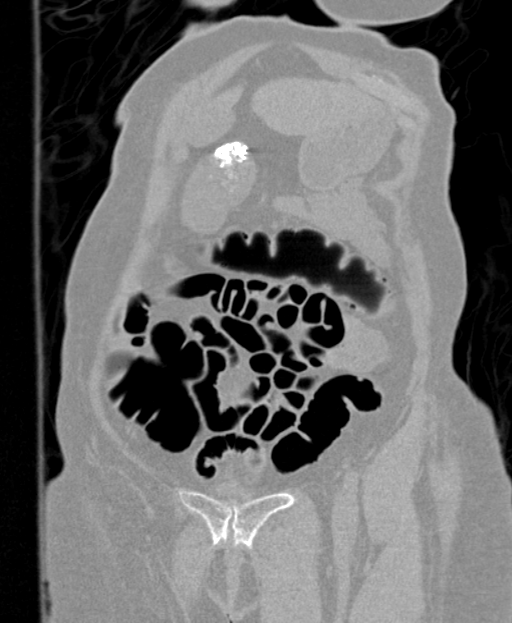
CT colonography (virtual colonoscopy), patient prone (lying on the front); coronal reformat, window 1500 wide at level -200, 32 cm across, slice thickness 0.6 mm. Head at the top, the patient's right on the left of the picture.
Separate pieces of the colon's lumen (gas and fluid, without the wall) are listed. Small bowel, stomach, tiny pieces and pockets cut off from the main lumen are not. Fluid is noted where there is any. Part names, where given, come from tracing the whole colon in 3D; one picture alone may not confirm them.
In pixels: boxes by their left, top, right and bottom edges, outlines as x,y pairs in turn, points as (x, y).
4 separate pieces of colon lumen.
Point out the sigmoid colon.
On the patient's left, outline (345,375,354,376,357,381,368,380,379,395,379,405,360,410,342,394,348,420,340,427,339,434,315,460,294,470,280,470,272,458,274,446,292,432,311,443,310,436,298,428,301,417,309,410,309,404,321,386), 2.4 cm wide.
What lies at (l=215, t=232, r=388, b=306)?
Transverse colon, 2.6 cm wide, a trace of fluid.
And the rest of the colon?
Cecum, on the patient's right, outline (163,322,172,322,182,331,180,349,190,342,201,349,200,373,181,380,197,412,198,428,187,447,180,451,163,447,150,437,145,426,136,428,130,424,130,417,117,403,119,397,111,396,114,389,108,378,110,370,122,366,112,364,112,353,156,351,152,331), 4.1 cm wide, a trace of fluid.
Transverse colon, on the patient's right, (l=183, t=138, r=255, b=234), 3.3 cm wide, filled with fluid.